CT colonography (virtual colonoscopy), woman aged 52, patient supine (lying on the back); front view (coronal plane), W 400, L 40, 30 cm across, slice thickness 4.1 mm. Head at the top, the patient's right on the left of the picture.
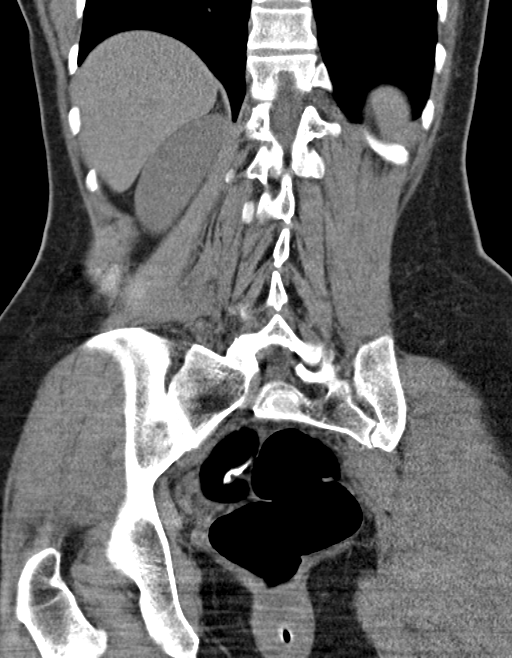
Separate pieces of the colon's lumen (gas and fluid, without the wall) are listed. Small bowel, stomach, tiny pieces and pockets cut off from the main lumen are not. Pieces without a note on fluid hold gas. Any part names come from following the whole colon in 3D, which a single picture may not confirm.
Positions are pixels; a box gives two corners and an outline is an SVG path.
The open lumen of the colon shows in 2 places.
Colon, near the midline, at outline M238 434L250 435L253 440L252 454L241 470L232 471L228 475L226 485L241 487L242 492L227 497L212 496L203 488L202 472L208 461L215 455L216 450Z: 1.8 cm wide, both gas and fluid. Colon, near the midline, at outline M287 430L304 435L326 450L336 475L331 471L319 475L317 482L342 487L357 505L360 520L347 536L299 553L298 563L290 574L268 579L220 552L210 540V531L216 521L246 506L274 503L273 497L259 495L256 488L257 460L269 438Z: 4.1 cm wide.